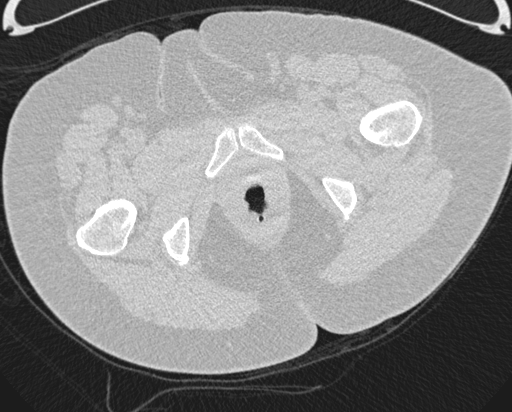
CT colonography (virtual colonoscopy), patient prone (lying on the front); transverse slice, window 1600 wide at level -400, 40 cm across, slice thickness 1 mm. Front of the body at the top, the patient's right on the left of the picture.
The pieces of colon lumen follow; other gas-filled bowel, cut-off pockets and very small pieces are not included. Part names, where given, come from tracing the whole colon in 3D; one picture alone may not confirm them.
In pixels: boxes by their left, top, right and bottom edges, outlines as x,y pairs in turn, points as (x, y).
Level: about 16 cm below the top of the iliac crests. The open lumen of the colon shows in one place.
1. Rectum, near the midline: (l=246, t=187, r=263, b=212); 1.4 cm wide; gas only.